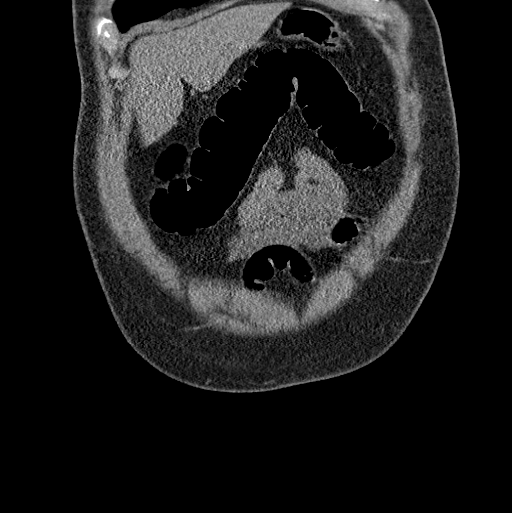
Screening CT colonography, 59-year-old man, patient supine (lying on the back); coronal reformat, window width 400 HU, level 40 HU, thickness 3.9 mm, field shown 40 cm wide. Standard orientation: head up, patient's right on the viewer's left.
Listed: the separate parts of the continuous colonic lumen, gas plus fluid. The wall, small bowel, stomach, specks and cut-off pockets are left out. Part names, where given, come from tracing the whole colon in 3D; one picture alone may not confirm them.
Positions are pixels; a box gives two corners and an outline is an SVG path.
4 separate pieces of colon lumen.
| Part | Side | Place | Width | Content |
| --- | --- | --- | --- | --- |
| transverse colon | across the midline | outline M290 49L328 63L356 100L357 114L373 119L370 130L385 129L383 145H392L390 154L365 166L339 159V145L329 146L319 135L324 125L313 128L305 118L309 103L298 102L299 77L292 75L286 108L218 218L195 223L187 233L164 228L153 199L163 189L168 197L176 180H183L186 193L191 177L204 181L192 173L193 157L198 149L212 152L200 142L205 123L226 122L217 112L219 100L233 88L243 90L240 83L248 82L249 69L259 68L260 57Z | 3.8 cm | gas-filled, no fluid |
| transverse colon near the right colic (hepatic) flexure | on the patient's right | outline M174 148L180 149L182 153V157L176 162L178 167L176 170H168L167 171L170 173L167 176L160 174L158 171L163 168L160 164Z | 1.1 cm | gas only |
| sigmoid colon | near the midline | outline M273 247L286 248L298 255L303 264L302 269L297 271L296 267L291 264L292 259L290 257L285 261L283 266H279L274 259L268 255L265 257V260L271 267L270 275L264 279L259 276H253L248 280L246 271L252 258L264 249Z | 1.5 cm | filled with gas |
| sigmoid colon | on the patient's left | x1=335 y1=220 x2=354 y2=242 | 1.1 cm | filled with gas |